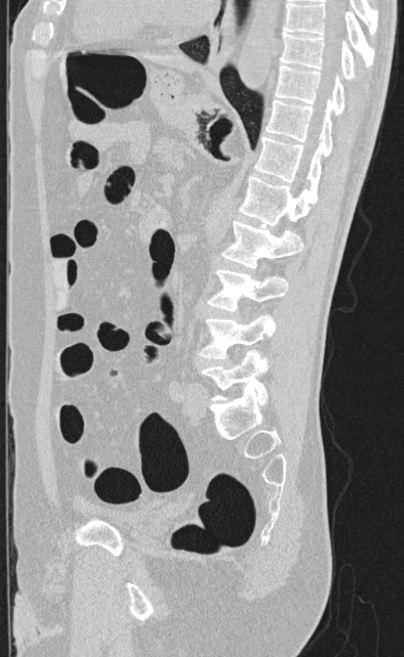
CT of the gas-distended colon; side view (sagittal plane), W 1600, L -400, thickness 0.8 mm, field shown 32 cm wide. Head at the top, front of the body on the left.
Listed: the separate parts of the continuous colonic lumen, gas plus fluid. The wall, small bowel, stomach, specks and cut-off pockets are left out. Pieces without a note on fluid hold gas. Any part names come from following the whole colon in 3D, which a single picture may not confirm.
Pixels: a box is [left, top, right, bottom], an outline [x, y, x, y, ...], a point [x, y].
The fluid lies against the anterior wall of the bowel, so the patient is prone (lying on the front).
The plane lies 2 cm left of the midline. The open lumen of the colon shows in 7 places.
1. Loop of colon: [55, 405, 83, 442]; 1.9 cm wide; about 10% fluid, up to 5 mm deep, fluid at [55, 407, 61, 426].
2. Loop of colon: [59, 52, 145, 123]; 4.0 cm wide; about 5% fluid, near 130 HU, up to 7 mm deep, fluid at [59, 56, 67, 89].
3. Loop of colon: [61, 343, 92, 375]; 2.2 cm wide.
4. Loop of colon: [85, 463, 95, 476]; 0.7 cm wide.
5. Loop of colon: [95, 468, 140, 502]; 2.7 cm wide.
6. Loop of colon: [134, 413, 187, 491]; 3.5 cm wide; under 5% fluid, up to 5 mm deep, fluid at [134, 427, 139, 445].
7. Rectum: outline [223, 474, 240, 483, 251, 498, 254, 524, 248, 538, 238, 545, 219, 544, 218, 549, 211, 553, 174, 548, 167, 541, 179, 529, 188, 525, 205, 529, 199, 508, 210, 500, 207, 496, 210, 482]; 4.0 cm wide; almost all gas.